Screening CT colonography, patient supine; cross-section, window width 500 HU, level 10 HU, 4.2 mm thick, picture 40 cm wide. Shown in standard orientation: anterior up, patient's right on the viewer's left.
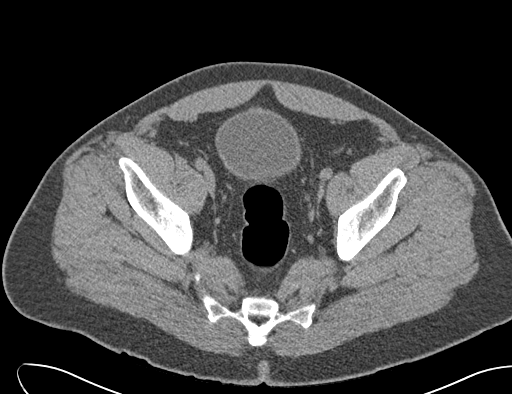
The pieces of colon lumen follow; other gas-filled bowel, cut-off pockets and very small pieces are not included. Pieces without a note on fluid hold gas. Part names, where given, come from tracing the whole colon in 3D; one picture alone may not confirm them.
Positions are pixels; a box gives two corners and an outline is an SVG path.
Level: about 10 cm below the iliac crests. One piece of colon lumen.
1. Rectum near the sigmoid colon, near the midline: x1=243 y1=187 x2=288 y2=262; 3.3 cm wide.